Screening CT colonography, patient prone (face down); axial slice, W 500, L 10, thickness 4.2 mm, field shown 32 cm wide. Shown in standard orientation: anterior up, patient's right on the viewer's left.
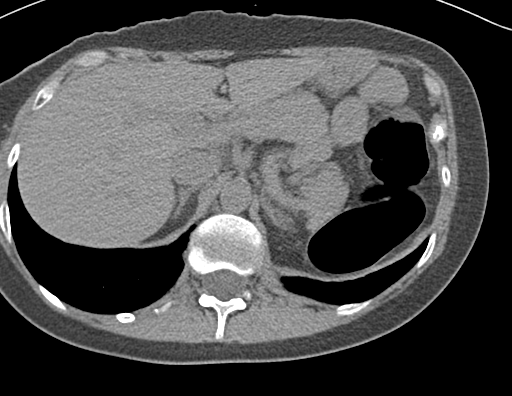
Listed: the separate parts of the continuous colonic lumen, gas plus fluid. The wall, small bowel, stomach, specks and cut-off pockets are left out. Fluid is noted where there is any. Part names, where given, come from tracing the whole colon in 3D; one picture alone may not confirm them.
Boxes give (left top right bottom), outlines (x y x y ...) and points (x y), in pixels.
Level: about 12 cm above the top of the iliac crests. Colon lumen: 2 pieces.
1. Descending colon near the splenic flexure, on the patient's left: outline (408 195 422 204 421 219 374 261 339 271 322 268 312 260 309 253 312 239 333 220); 3.5 cm wide.
2. Splenic flexure running into the transverse colon, on the patient's left: (365 108 427 189); 2.9 cm wide; almost all gas.